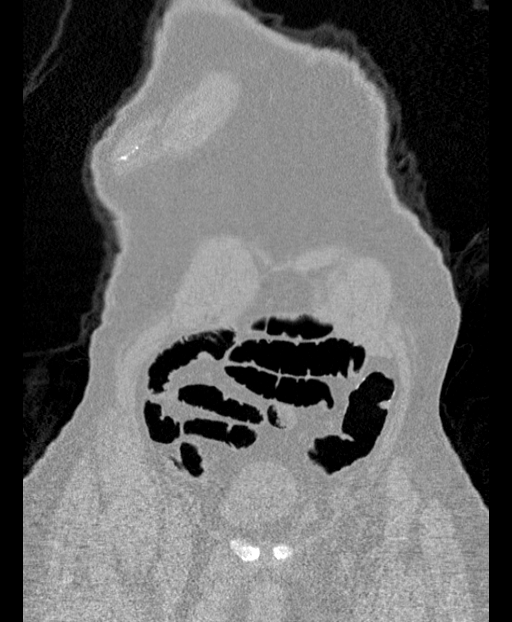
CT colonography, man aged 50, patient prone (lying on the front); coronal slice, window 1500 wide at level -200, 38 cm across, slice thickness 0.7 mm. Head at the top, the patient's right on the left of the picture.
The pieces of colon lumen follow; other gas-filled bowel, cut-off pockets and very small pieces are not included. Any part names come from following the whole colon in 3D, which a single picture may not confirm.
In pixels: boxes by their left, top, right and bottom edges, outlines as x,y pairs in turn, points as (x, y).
The open lumen of the colon shows in 2 places.
| Part | Side | Place | Width | Content |
| --- | --- | --- | --- | --- |
| sigmoid colon | on the patient's right | outline (186,443,193,447,194,451,199,456,200,459,198,465,199,468,202,470,200,473,196,475,191,473,183,464,183,458,181,455,182,454,180,448,182,444) | 1.2 cm | no fluid |
| sigmoid colon | on the patient's left | outline (372,373,380,373,393,386,390,398,375,404,380,410,386,410,379,433,365,455,329,472,309,453,318,453,316,439,333,436,342,441,355,440,343,431,342,426,349,398,351,392) | 2.8 cm | gas only |